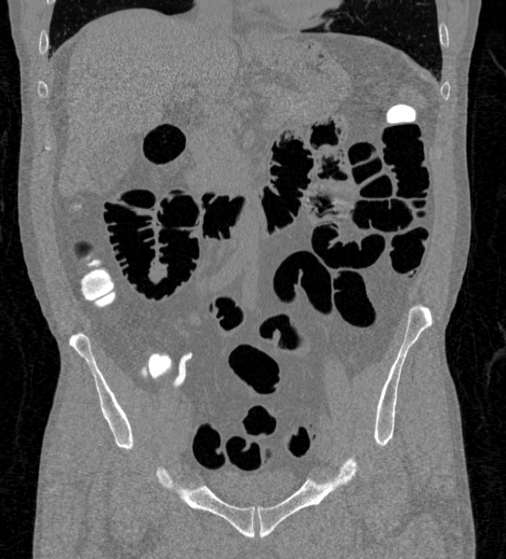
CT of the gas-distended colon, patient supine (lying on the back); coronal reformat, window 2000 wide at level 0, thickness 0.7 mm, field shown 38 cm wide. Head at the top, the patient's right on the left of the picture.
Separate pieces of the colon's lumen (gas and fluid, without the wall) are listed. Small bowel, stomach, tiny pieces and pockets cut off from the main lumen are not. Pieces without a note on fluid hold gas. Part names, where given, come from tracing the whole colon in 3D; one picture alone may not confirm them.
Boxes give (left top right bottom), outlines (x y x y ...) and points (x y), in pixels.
The open lumen of the colon shows in 8 places.
1. Ascending colon, on the patient's right: (81 260 115 307); 2.3 cm wide; filled with fluid, contrast-tagged, about 970 HU.
2. Cecum, on the patient's right: (142 353 170 377); 1.6 cm wide; filled with fluid, tagged bright, near 1120 HU.
3. Sigmoid colon, near the midline: (229 345 278 393); 2.5 cm wide.
4. Sigmoid colon, near the midline: (243 406 275 434); 1.7 cm wide.
5. Sigmoid colon, on the patient's left: (290 428 309 456); 1.3 cm wide.
6. Descending colon, on the patient's left: (382 124 428 197); 2.6 cm wide.
7. Descending colon near the splenic flexure, on the patient's left: (386 104 415 123); 1.4 cm wide; fluid-filled, almost no gas, tagged (1210 HU).
8. Descending colon, on the patient's left: (390 227 427 273); 2.1 cm wide.